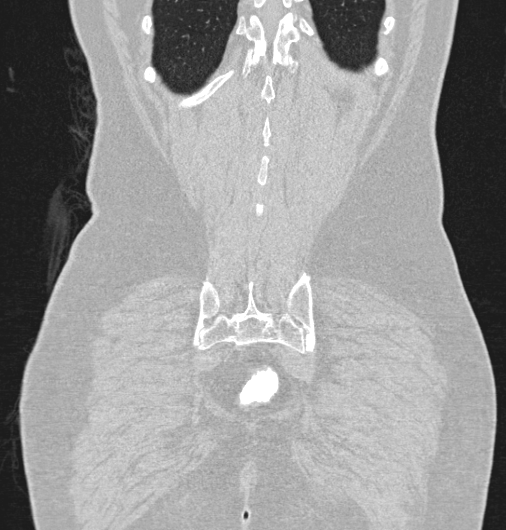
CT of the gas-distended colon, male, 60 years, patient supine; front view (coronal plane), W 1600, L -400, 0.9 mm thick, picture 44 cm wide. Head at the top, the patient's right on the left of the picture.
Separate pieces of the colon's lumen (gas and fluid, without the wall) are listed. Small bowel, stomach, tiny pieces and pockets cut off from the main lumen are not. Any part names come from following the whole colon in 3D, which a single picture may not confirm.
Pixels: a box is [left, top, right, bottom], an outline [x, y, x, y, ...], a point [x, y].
Colon lumen: one piece.
| Part | Side | Place | Width | Content |
| --- | --- | --- | --- | --- |
| rectum | near the midline | [240, 368, 277, 403] | 2.1 cm | fluid-filled, almost no gas, tagged (990 HU) |